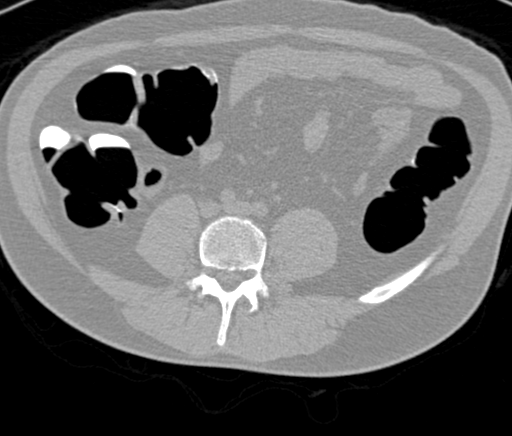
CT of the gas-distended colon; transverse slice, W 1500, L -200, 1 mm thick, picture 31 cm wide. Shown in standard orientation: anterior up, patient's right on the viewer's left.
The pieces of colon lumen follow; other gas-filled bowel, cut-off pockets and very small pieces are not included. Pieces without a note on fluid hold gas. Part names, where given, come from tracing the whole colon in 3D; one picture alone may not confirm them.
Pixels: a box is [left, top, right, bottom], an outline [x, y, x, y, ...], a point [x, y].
Patient prone (lying on the front): fluid settles along the front wall.
Height: at the top of the iliac crests. The open lumen of the colon shows in 5 places.
Loop of colon, on the patient's right, at outline [48, 126, 57, 126, 68, 136, 68, 138, 61, 146, 54, 149, 54, 152, 47, 161, 45, 159, 42, 147, 42, 130]: 1.4 cm wide, fluid fills about 80%, tagged bright, near 1080 HU, up to 15 mm deep, fluid at [42, 126, 68, 149]. Loop of colon, on the patient's right, at [52, 134, 136, 226]: 2.8 cm wide, 10% of it is fluid, tagged bright, near 1130 HU, up to 10 mm deep, fluid at [89, 134, 129, 150]. Loop of colon, on the patient's right, at [77, 66, 135, 123]: 2.9 cm wide, about 5% fluid, tagged bright, near 960 HU, up to 6 mm deep, fluid at [105, 66, 134, 75]. Loop of colon, on the patient's right, at [138, 67, 216, 154]: 3.7 cm wide, gas, with bright residue at its wall. Loop of colon, on the patient's left, at outline [444, 118, 456, 118, 463, 125, 470, 151, 465, 155, 468, 169, 460, 177, 453, 175, 454, 182, 436, 197, 421, 197, 423, 227, 413, 239, 389, 252, 375, 249, 364, 234, 369, 205, 386, 192, 396, 190, 390, 182, 397, 171, 418, 167, 416, 160, 421, 148, 440, 146, 429, 136, 435, 123]: 3.2 cm wide.
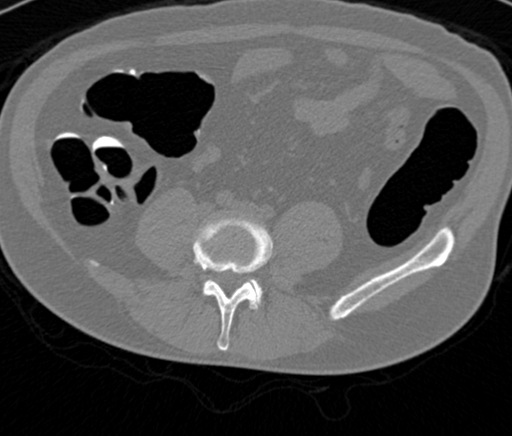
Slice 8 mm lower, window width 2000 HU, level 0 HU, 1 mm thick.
5 separate pieces of colon lumen.
Loop of colon, on the patient's right, at [52, 133, 98, 191]: 2.2 cm wide, about 5% fluid, tagged (770 HU), up to 6 mm deep, fluid at [55, 133, 78, 141]. Loop of colon, on the patient's right, at [72, 198, 108, 224]: 1.6 cm wide. Loop of colon, on the patient's right, at [87, 69, 213, 156]: 4.3 cm wide, under 5% fluid, tagged bright, near 390 HU, up to 6 mm deep, fluid at [112, 69, 137, 78]. Loop of colon, on the patient's right, at outline [103, 136, 112, 137, 123, 146, 122, 149, 129, 157, 131, 165, 127, 174, 119, 177, 115, 176, 108, 170, 108, 165, 96, 154, 95, 141]: 1.6 cm wide, 30% of it is fluid, tagged bright, near 1130 HU, up to 9 mm deep, fluid at [95, 136, 123, 150]. Loop of colon, on the patient's left, at outline [446, 108, 458, 110, 475, 131, 475, 148, 466, 161, 467, 168, 459, 178, 451, 180, 451, 187, 438, 200, 422, 206, 425, 212, 412, 232, 392, 245, 377, 243, 367, 226, 373, 203, 419, 146, 430, 119]: 3.2 cm wide.
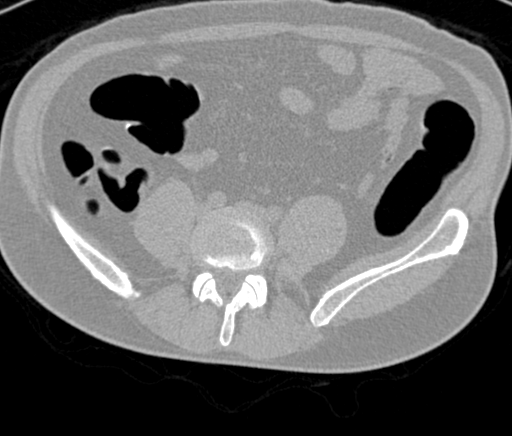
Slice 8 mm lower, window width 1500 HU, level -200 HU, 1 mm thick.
Colon lumen: 3 pieces.
Loop of colon, on the patient's right, at [62, 142, 92, 175]: 1.5 cm wide. Loop of colon, on the patient's right, at outline [128, 75, 158, 77, 169, 87, 173, 79, 193, 88, 198, 106, 181, 122, 182, 144, 178, 150, 157, 152, 129, 131, 130, 127, 141, 125, 140, 120, 112, 118, 93, 109, 91, 96, 98, 87]: 2.9 cm wide. Loop of colon, on the patient's left, at outline [440, 101, 455, 103, 467, 113, 473, 125, 469, 148, 463, 159, 441, 177, 436, 191, 409, 223, 398, 233, 383, 234, 376, 225, 377, 206, 406, 162, 417, 151, 426, 149, 423, 140, 430, 131, 425, 125, 426, 112]: 2.7 cm wide.